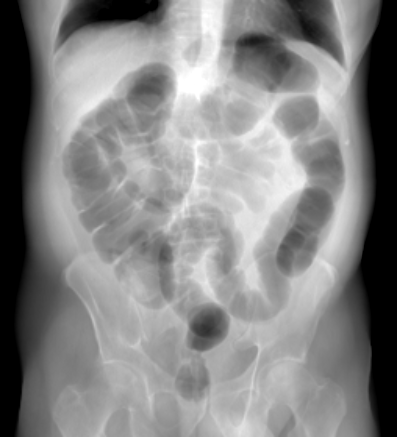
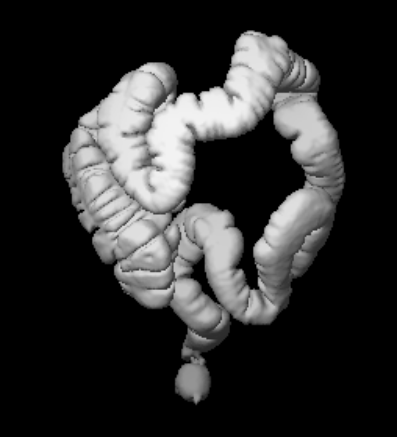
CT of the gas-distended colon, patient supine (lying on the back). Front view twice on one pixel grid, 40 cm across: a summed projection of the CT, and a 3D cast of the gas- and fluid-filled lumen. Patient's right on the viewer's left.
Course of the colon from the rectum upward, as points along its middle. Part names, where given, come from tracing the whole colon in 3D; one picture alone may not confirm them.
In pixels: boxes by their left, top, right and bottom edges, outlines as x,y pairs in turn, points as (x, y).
Rectum: (196, 394) to (199, 356) to (209, 339) to (210, 332).
Rectosigmoid region: (210, 332) to (210, 322) to (195, 308).
Sigmoid colon: (195, 308) to (176, 278) to (186, 242) to (208, 222) to (225, 250) to (228, 287) to (251, 307) to (277, 290) to (274, 266) to (281, 236) to (304, 208) to (316, 215).
Junction of the sigmoid and descending colon: (316, 215) to (303, 244) to (292, 261) to (296, 249).
Descending colon: (296, 249) to (313, 215) to (327, 183) to (324, 159) to (311, 130) to (298, 115) to (295, 98) to (293, 74) to (270, 68) to (262, 63).
Splenic flexure: (262, 63) to (258, 50) to (253, 84).
Transverse colon: (253, 84) to (240, 116) to (204, 119) to (172, 132) to (177, 172) to (157, 201) to (135, 175) to (121, 140) to (135, 106).
Hepatic flexure: (135, 106) to (150, 81) to (152, 95).
Ascending colon: (152, 95) to (137, 116) to (101, 130) to (86, 162) to (98, 193) to (126, 223) to (134, 228).
Cecum-ascending junction: (134, 228) to (153, 257).
Cecum: (153, 257) to (141, 286) to (141, 287).
Length along the centre, lowest rectum to cecum: 182 cm. Lumen volume: 2,410 mL gas, 90 mL fluid. The largest share of the fluid, 30 mL, is in the ascending colon. Widest in the cecum, 4.2 cm. Above the top of the iliac crests, the splenic flexure rises 20 cm and the hepatic flexure 16 cm. A sigmoid loop reaches 4 cm above the top of the iliac crests.